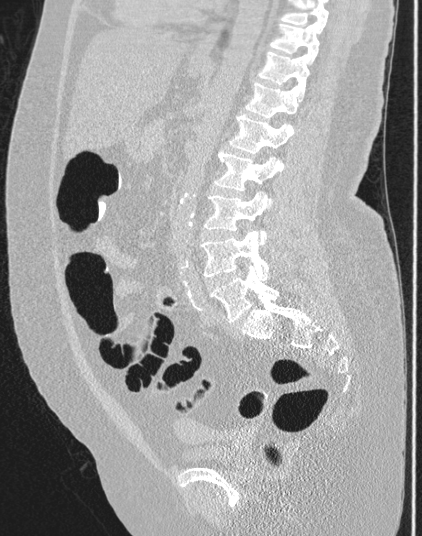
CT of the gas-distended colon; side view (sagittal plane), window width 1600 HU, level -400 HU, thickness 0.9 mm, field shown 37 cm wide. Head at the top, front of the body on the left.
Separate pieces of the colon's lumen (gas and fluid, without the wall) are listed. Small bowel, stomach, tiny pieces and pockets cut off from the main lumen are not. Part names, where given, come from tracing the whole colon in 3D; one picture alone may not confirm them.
In pixels: boxes by their left, top, right and bottom edges, outlines as x,y pairs in turn, points as (x, y).
Position: supine (lying on the back), as the fluid layers on the posterior side.
The plane lies 2 cm left of the midline. 5 separate pieces of colon lumen.
1. Transverse colon: (l=57, t=151, r=117, b=231); 3.8 cm wide; under 5% fluid, tagged bright, near 1220 HU, up to 8 mm deep, fluid at (l=97, t=202, r=105, b=220).
2. Transverse colon: (l=65, t=252, r=116, b=333); 3.7 cm wide; gas only.
3. Sigmoid colon: (l=239, t=392, r=261, b=417); 1.7 cm wide; gas-filled, no fluid.
4. Upper rectum or lowest sigmoid colon: (l=271, t=360, r=306, b=383); 1.9 cm wide; gas-filled, no fluid.
5. Rectum: (l=273, t=389, r=327, b=431); 3.2 cm wide; filled with gas.